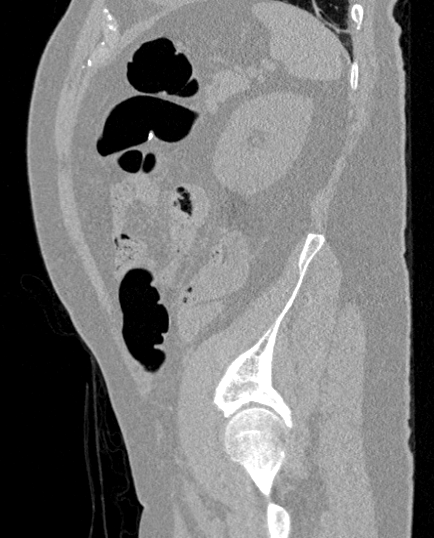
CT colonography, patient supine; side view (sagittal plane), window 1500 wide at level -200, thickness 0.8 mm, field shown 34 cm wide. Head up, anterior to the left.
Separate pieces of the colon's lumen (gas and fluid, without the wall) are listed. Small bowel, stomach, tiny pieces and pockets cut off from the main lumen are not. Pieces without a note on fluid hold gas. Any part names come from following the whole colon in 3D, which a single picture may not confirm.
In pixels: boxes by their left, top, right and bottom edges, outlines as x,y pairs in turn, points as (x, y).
The plane lies 9 cm left of the midline. The open lumen of the colon shows in 5 places.
1. Descending colon: outline (135,96,167,100,192,112,195,115,187,133,169,141,158,137,150,129,144,141,102,155,97,143,103,136,107,118,121,102); 3.3 cm wide.
2. Descending colon: (l=118, t=151, r=141, b=172); 1.5 cm wide.
3. Sigmoid colon near the descending colon: (l=119, t=268, r=167, b=370); 3.2 cm wide.
4. Descending colon running into the left colic (splenic) flexure: (l=127, t=38, r=197, b=95); 3.6 cm wide.
5. Descending colon: (l=143, t=154, r=154, b=171); 0.8 cm wide.